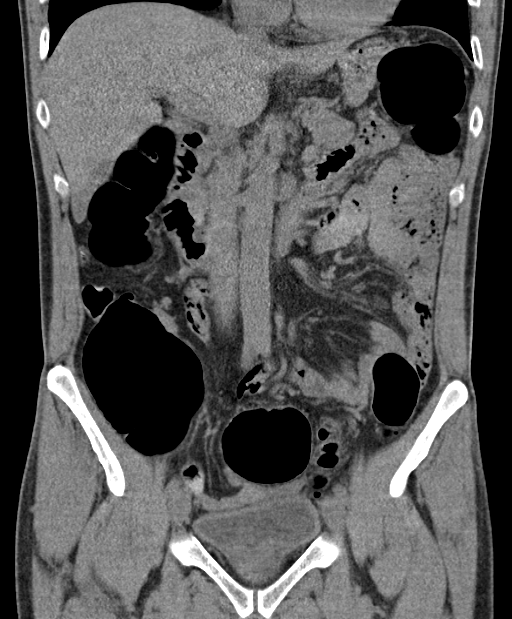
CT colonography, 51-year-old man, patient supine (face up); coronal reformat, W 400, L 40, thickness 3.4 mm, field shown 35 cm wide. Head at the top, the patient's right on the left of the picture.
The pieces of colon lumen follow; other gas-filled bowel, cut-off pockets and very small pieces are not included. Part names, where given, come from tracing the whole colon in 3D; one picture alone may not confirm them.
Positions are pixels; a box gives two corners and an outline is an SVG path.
7 separate pieces of colon lumen.
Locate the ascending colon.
On the patient's right, outline M154 139H164L169 154L162 166L167 170L161 193L142 216L141 252L121 260L105 259L92 248L95 229L90 214L92 203L109 184L136 192L118 179V163L123 156L136 153L161 166L163 160Z, 3.4 cm wide, no fluid.
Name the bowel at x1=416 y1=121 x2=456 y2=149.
Descending colon near the left colic (splenic) flexure, 1.7 cm wide, gas-filled, no fluid.
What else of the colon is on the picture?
Cecum, on the patient's right, x1=84 y1=296 x2=201 y2=451, 6.7 cm wide, gas-filled, no fluid.
Sigmoid colon, near the midline, x1=224 y1=410 x2=309 y2=482, 4.6 cm wide, no fluid.
Sigmoid colon, on the patient's left, x1=320 y1=456 x2=334 y2=465, 0.7 cm wide, gas only.
Sigmoid-descending junction, on the patient's left, x1=374 y1=355 x2=417 y2=423, 2.8 cm wide, no fluid.
Descending colon running into the left colic (splenic) flexure, on the patient's left, x1=379 y1=46 x2=463 y2=121, 4.2 cm wide, filled with gas.